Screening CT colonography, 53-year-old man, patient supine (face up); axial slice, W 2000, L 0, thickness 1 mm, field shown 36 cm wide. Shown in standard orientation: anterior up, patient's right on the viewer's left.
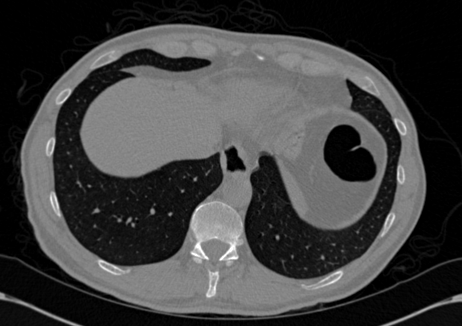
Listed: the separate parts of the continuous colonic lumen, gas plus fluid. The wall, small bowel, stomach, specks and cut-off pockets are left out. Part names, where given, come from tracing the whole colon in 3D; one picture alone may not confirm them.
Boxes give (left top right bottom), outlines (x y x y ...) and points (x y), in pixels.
Level: about 19 cm above the iliac crests. One piece of colon lumen.
1. Splenic flexure, on the patient's left: (324 125 375 180); 2.4 cm wide; gas only.